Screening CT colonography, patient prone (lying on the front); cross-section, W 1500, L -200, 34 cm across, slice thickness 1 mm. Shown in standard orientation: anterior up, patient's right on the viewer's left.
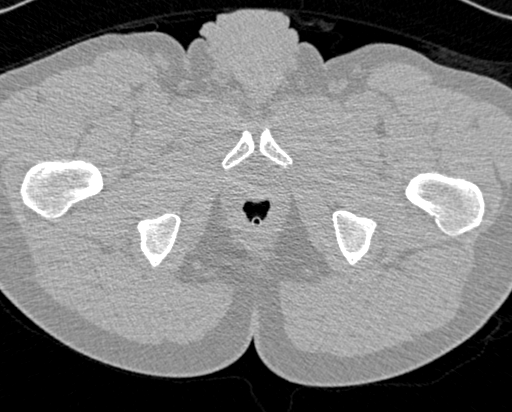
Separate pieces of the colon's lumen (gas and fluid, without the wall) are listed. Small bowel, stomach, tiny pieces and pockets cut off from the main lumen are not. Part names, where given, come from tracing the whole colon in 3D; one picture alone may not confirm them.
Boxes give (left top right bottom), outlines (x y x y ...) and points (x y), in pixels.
The slice lies about 18 cm below the iliac crests. One piece of colon lumen.
1. Rectum, near the midline: (243 201 268 220); 0.8 cm wide; gas-filled, no fluid.